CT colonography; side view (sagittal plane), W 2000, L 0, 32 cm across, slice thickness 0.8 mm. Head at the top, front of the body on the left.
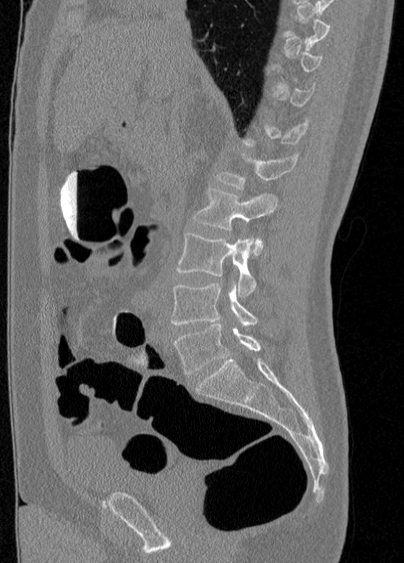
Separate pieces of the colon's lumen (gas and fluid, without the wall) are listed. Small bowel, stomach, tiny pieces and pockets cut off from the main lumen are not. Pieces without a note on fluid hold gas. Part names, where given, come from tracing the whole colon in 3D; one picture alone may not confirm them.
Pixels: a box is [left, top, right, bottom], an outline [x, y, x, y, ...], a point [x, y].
Position: prone (face down), as the fluid layers on the anterior side.
The plane lies 2 cm right of the midline. 6 separate pieces of colon lumen.
1. Sigmoid colon: outline [86, 359, 97, 364, 118, 363, 141, 376, 131, 409, 121, 407, 115, 398, 110, 402, 95, 396, 96, 390, 82, 382, 77, 389, 88, 398, 86, 416, 75, 423, 77, 416, 66, 417, 60, 413, 58, 399, 61, 392, 56, 379, 66, 377, 71, 366]; 2.8 cm wide.
2. Transverse colon: [60, 166, 126, 241]; 4.2 cm wide; about 25% fluid, tagged bright, near 970 HU, up to 16 mm deep, fluid at [60, 171, 80, 240].
3. Transverse colon: [119, 209, 132, 235]; 0.9 cm wide.
4. Sigmoid colon: [122, 434, 165, 473]; 2.8 cm wide.
5. Rectum near the sigmoid colon: outline [151, 377, 172, 380, 196, 402, 266, 423, 271, 428, 223, 459, 190, 457, 152, 426, 152, 415, 145, 419, 137, 414, 138, 402]; 4.3 cm wide.
6. Rectum: [204, 436, 306, 530]; 5.7 cm wide.